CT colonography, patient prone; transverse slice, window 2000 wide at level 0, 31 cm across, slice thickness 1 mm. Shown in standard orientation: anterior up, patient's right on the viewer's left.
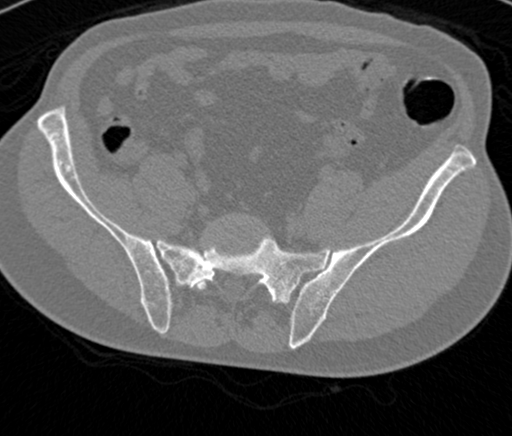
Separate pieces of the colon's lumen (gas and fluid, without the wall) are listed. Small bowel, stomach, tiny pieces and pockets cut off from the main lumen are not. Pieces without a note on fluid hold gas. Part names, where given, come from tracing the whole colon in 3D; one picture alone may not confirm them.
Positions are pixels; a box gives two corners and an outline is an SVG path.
Height: about 5 cm below the iliac crests. Colon lumen: one piece.
1. Colonic loop, on the patient's left: x1=404 y1=81 x2=453 y2=123; 2.4 cm wide.
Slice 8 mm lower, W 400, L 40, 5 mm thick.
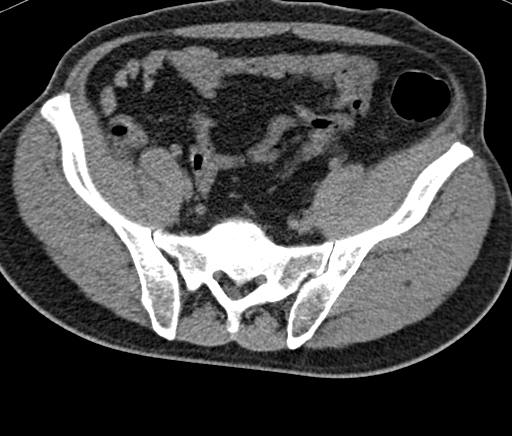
Colon lumen: one piece.
1. Colonic loop, on the patient's left: x1=394 y1=73 x2=447 y2=119; 2.2 cm wide.
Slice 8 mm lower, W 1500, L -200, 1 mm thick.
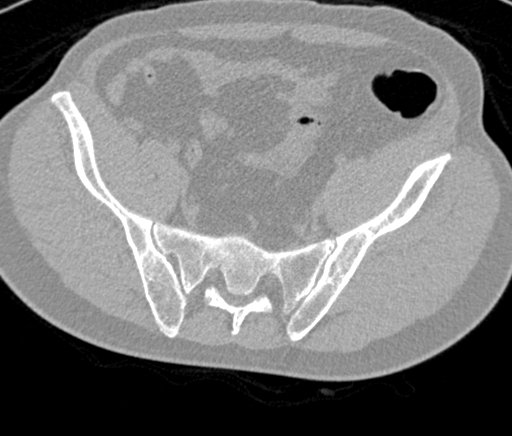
One piece of colon lumen.
1. Colonic loop, on the patient's left: x1=373 y1=71 x2=435 y2=117; 2.5 cm wide.